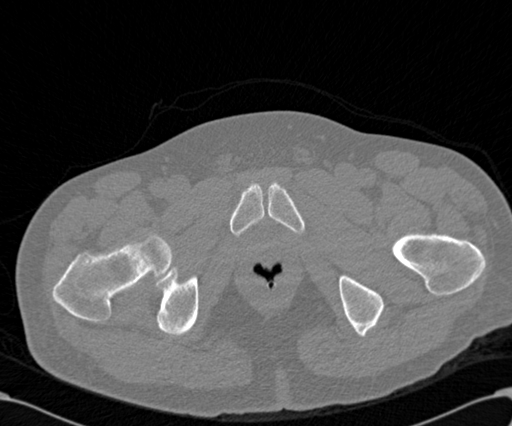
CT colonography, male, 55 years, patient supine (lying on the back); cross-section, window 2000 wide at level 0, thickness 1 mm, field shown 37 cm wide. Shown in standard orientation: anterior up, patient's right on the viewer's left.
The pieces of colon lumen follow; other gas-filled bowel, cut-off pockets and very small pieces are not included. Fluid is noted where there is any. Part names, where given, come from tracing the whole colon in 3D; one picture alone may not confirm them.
Boxes give (left top right bottom), outlines (x y x y ...) and points (x y), in pixels.
Level: about 18 cm below the iliac crests. The open lumen of the colon shows in one place.
1. Rectum: (254 264 280 280); 0.5 cm wide.